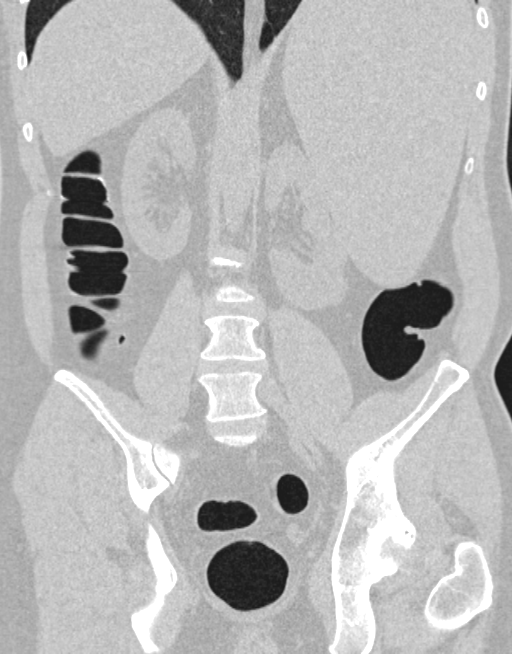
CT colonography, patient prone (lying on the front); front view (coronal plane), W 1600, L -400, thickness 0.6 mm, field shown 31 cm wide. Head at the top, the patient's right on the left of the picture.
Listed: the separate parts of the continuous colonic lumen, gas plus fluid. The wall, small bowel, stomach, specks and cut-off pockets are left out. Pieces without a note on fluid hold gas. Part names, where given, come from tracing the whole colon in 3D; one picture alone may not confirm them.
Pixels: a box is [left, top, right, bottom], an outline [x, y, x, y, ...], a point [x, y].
The open lumen of the colon shows in 11 places.
1. Loop of colon, on the patient's right: [62, 176, 112, 218]; 2.2 cm wide.
2. Loop of colon, on the patient's right: [63, 219, 121, 247]; 1.6 cm wide.
3. Loop of colon, on the patient's right: [65, 152, 98, 172]; 1.2 cm wide.
4. Loop of colon, on the patient's right: [68, 251, 126, 294]; 2.5 cm wide.
5. Loop of colon, on the patient's right: [70, 307, 102, 332]; 1.4 cm wide.
6. Loop of colon, on the patient's right: [83, 333, 103, 353]; 0.6 cm wide.
7. Loop of colon, on the patient's right: [95, 298, 116, 307]; 0.6 cm wide.
8. Loop of colon, near the midline: [198, 501, 255, 529]; 1.7 cm wide.
9. Rectum, near the midline: [208, 541, 287, 609]; 3.9 cm wide.
10. Loop of colon, near the midline: [277, 475, 307, 513]; 1.8 cm wide.
11. Loop of colon, on the patient's left: outline [423, 281, 448, 290, 451, 306, 433, 327, 408, 324, 402, 328, 406, 334, 416, 334, 417, 340, 423, 341, 423, 348, 404, 374, 388, 379, 374, 371, 367, 359, 363, 345, 366, 315, 385, 290, 404, 289, 411, 284, 420, 287]; 2.9 cm wide.